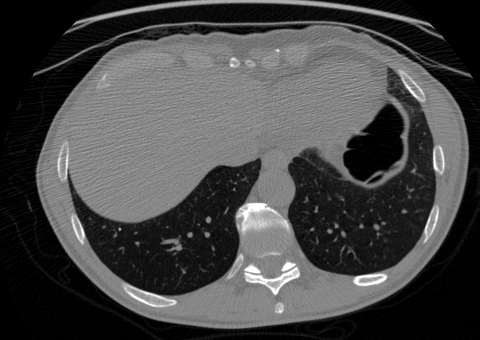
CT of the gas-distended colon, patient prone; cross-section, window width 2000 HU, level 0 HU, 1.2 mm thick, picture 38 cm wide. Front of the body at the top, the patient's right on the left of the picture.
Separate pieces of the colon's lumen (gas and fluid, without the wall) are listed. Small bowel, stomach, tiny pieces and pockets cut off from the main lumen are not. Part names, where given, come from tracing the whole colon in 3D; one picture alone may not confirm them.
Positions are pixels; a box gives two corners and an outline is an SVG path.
The slice lies about 23 cm above the iliac crests. The open lumen of the colon shows in one place.
1. Left colic (splenic) flexure, on the patient's left: outline M387 105H392L402 120V130L399 134L402 146L400 157L387 169H378L361 180L345 165L344 154L352 149L347 146L352 138L369 133L363 130Z; 3.0 cm wide; gas only.